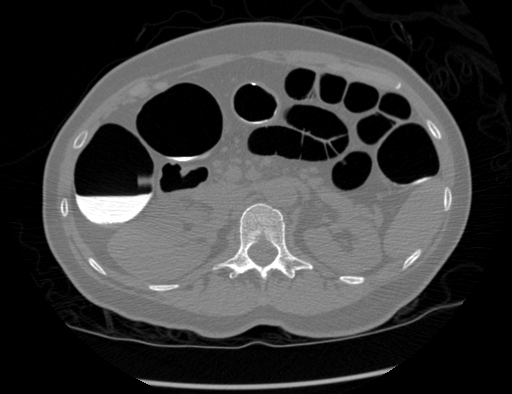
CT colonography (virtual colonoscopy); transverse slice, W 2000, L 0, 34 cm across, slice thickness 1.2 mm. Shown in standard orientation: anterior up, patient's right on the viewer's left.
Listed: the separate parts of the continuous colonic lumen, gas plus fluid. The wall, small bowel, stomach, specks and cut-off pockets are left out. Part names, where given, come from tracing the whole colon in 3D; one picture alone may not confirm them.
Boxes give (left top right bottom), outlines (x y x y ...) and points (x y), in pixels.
Patient supine: fluid settles along the back wall.
The slice lies about 13 cm above the top of the iliac crests. 4 separate pieces of colon lumen.
Ascending colon, on the patient's right, at (75 124 152 223): 4.2 cm wide, about 30% fluid, tagged (1030 HU), up to 22 mm deep, fluid at (77 192 150 223). Transverse colon near the hepatic flexure, on the patient's right, at (137 83 221 160): 4.8 cm wide, under 5% fluid, tagged bright, near 880 HU, up to 5 mm deep, fluid at (171 153 204 160). Transverse colon, near the midline, at (234 84 275 124): 2.3 cm wide, about 5% fluid, tagged (500 HU), up to 4 mm deep, fluid at (253 119 266 124). Descending colon, on the patient's left, at (378 124 438 183): 3.5 cm wide, gas-filled; some tagged residue lies along the wall.
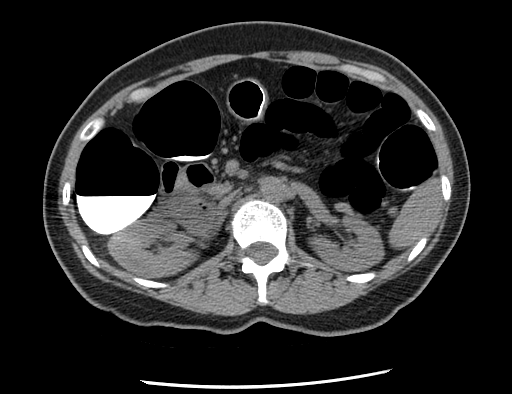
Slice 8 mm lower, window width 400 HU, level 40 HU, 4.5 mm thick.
Colon lumen: 4 pieces.
Ascending colon, on the patient's right, at (76 131 158 233): 5.1 cm wide, 35% of it is fluid, tagged bright, near 1070 HU, up to 28 mm deep, fluid at (77 193 154 233). Transverse colon, on the patient's right, at (143 82 219 159): 4.8 cm wide, under 5% fluid, tagged bright, near 970 HU, up to 3 mm deep, fluid at (175 155 198 159). Transverse colon, near the midline, at (230 82 261 116): 2.0 cm wide, gas-filled; some tagged residue lies along the wall. Descending colon, on the patient's left, at (380 126 434 186): 3.2 cm wide, no fluid.
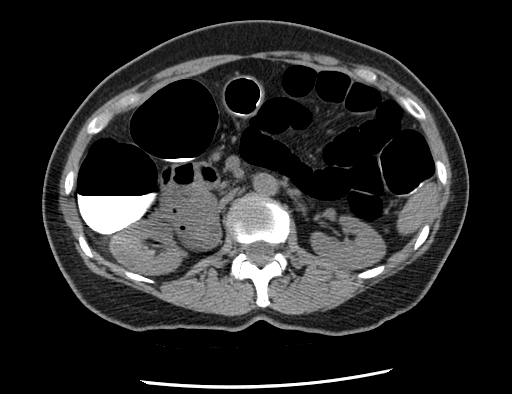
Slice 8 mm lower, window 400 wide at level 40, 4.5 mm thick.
Colon lumen: 4 pieces.
Ascending colon, on the patient's right, at (78 146 155 233): 4.7 cm wide, fluid fills about 40%, tagged (1080 HU), up to 28 mm deep, fluid at (78 193 146 233). Transverse colon, on the patient's right, at (131 80 216 161): 4.9 cm wide, filled with gas. Transverse colon, near the midline, at (226 79 258 112): 2.0 cm wide, gas-filled; some tagged residue lies along the wall. Descending colon, on the patient's left, at (382 132 433 192): 3.1 cm wide, no fluid.